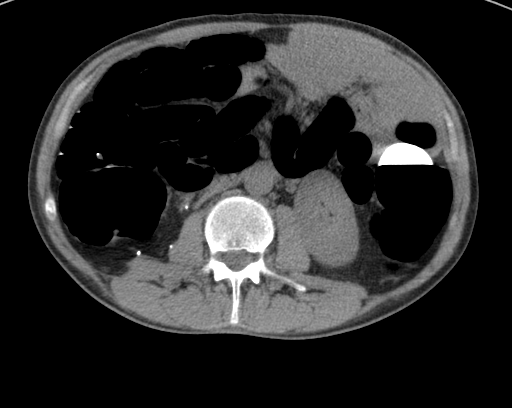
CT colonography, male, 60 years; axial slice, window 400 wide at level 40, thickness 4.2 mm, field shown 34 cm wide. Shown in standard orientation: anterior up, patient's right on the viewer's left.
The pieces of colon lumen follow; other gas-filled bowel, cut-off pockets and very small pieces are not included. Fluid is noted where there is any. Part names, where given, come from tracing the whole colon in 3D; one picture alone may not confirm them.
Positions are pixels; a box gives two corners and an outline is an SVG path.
Patient prone: fluid settles along the front wall.
Height: about 7 cm above the iliac crests. Colon lumen: 3 pieces.
1. Transverse colon near the right colic (hepatic) flexure, on the patient's right: outline M92 104L109 115L124 116L153 142L154 164L144 166L108 161L104 153L97 150L94 159L103 164L88 165L63 175L59 158L73 156L63 150V145L71 130L83 133L73 121Z; 2.8 cm wide.
2. Ascending colon, on the patient's right: x1=61 y1=169 x2=164 y2=243; 4.0 cm wide.
3. Descending colon, on the patient's left: x1=378 y1=143 x2=450 y2=258; 3.5 cm wide; fluid fills about 15%, tagged (840 HU), up to 17 mm deep, fluid at x1=379 y1=143 x2=433 y2=167.
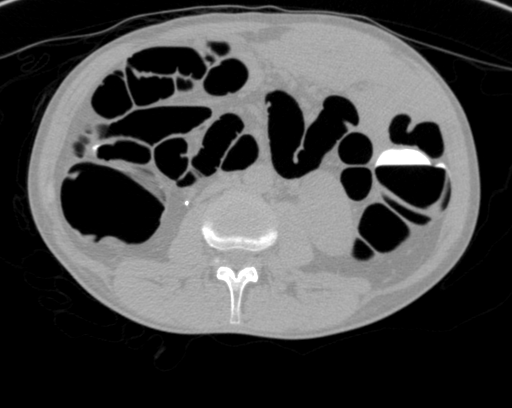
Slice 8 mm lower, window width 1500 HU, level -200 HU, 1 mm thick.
6 separate pieces of colon lumen.
1. Ascending colon, on the patient's right: x1=61 y1=164 x2=163 y2=242; 4.5 cm wide.
2. Transverse colon, on the patient's right: x1=98 y1=142 x2=149 y2=162; 1.3 cm wide.
3. Descending colon, on the patient's left: x1=355 y1=240 x2=371 y2=258; 0.9 cm wide.
4. Descending colon, on the patient's left: x1=359 y1=204 x2=407 y2=251; 2.5 cm wide.
5. Descending colon, on the patient's left: x1=376 y1=148 x2=445 y2=206; 3.2 cm wide; fluid fills about 30%, tagged bright, near 850 HU, up to 17 mm deep, fluid at x1=376 y1=148 x2=445 y2=172.
6. Descending colon, on the patient's left: x1=387 y1=201 x2=427 y2=223; 0.5 cm wide.
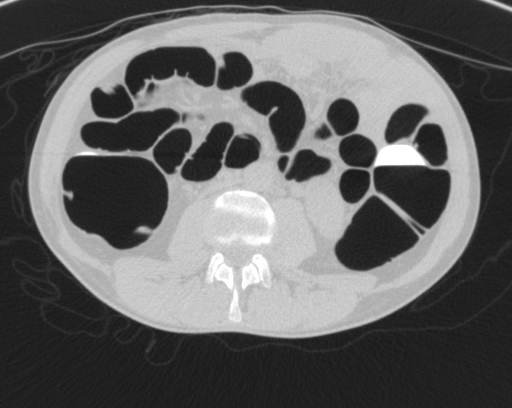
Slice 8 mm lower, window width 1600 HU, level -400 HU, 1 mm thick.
3 separate pieces of colon lumen.
1. Ascending colon, on the patient's right: x1=63 y1=157 x2=167 y2=248; 5.2 cm wide.
2. Descending colon, on the patient's left: outline M372 197L379 199L400 218L417 239L381 264L366 269L351 268L339 259L336 246L356 213Z; 3.6 cm wide.
3. Descending colon, on the patient's left: outline M390 145L410 146L425 168L443 170L448 174L446 201L428 227L376 188V161L381 149Z; 3.4 cm wide; about 20% fluid, tagged (870 HU), up to 15 mm deep, fluid at x1=376 y1=145 x2=424 y2=167.